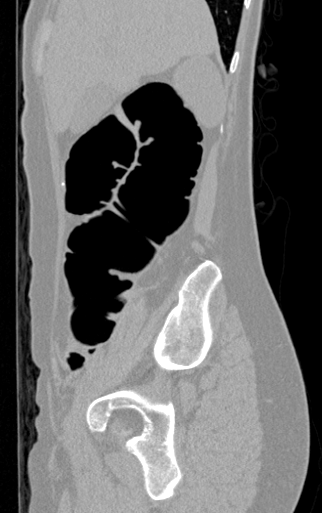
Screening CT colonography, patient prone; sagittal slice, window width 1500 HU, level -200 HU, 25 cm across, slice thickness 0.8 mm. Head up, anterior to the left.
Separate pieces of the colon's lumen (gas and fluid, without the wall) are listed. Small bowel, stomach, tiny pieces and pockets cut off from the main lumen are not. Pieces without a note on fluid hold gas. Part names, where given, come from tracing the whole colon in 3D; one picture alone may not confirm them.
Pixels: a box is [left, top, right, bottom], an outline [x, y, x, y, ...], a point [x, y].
The plane lies 7 cm right of the midline. The open lumen of the colon shows in 2 places.
| Part | Place | Width |
| --- | --- | --- |
| stretch from the right colic (hepatic) flexure to the cecum | outline [150, 83, 171, 87, 201, 132, 200, 161, 189, 177, 194, 184, 183, 197, 187, 214, 161, 243, 145, 238, 154, 251, 140, 269, 107, 269, 131, 285, 116, 295, 121, 308, 104, 316, 114, 322, 109, 336, 84, 343, 71, 325, 76, 307, 65, 273, 66, 254, 74, 252, 68, 240, 77, 226, 106, 210, 128, 220, 114, 202, 125, 209, 119, 189, 142, 165, 140, 148, 155, 139, 141, 141, 142, 122, 133, 123, 122, 102] | 4.8 cm |
| transverse colon near the right colic (hepatic) flexure | [66, 115, 135, 214] | 3.7 cm |